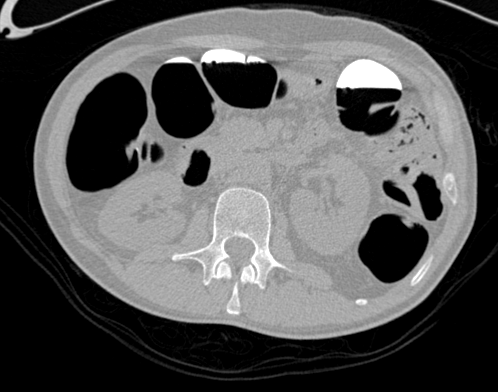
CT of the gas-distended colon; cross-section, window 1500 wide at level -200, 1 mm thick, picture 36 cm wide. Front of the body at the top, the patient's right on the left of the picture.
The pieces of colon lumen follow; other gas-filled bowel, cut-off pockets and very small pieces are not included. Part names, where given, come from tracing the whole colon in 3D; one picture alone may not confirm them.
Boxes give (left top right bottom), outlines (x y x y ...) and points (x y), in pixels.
The fluid lies against the anterior wall of the bowel, so the patient is prone.
The slice lies about 8 cm above the iliac crests. 6 separate pieces of colon lumen.
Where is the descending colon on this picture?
On the patient's left, (359 215 427 282), 4.0 cm wide, no fluid.
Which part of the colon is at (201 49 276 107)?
Transverse colon, 3.7 cm wide, about 20% fluid, tagged bright, near 920 HU, up to 12 mm deep, fluid at (201 49 263 65).
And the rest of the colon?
Ascending colon near the right colic (hepatic) flexure, on the patient's right, (66 73 146 190), 4.5 cm wide, gas-filled, no fluid.
Right colic (hepatic) flexure, on the patient's right, (151 145 160 160), 0.6 cm wide, filled with gas.
Transverse colon, on the patient's right, (152 57 213 137), 4.0 cm wide, fluid fills about 5%, tagged bright, near 750 HU, up to 5 mm deep, fluid at (166 57 193 63).
Transverse colon, on the patient's left, (337 59 401 134), 3.3 cm wide, about 40% fluid, contrast-tagged, about 1050 HU, up to 23 mm deep, fluid at (337 59 401 90).